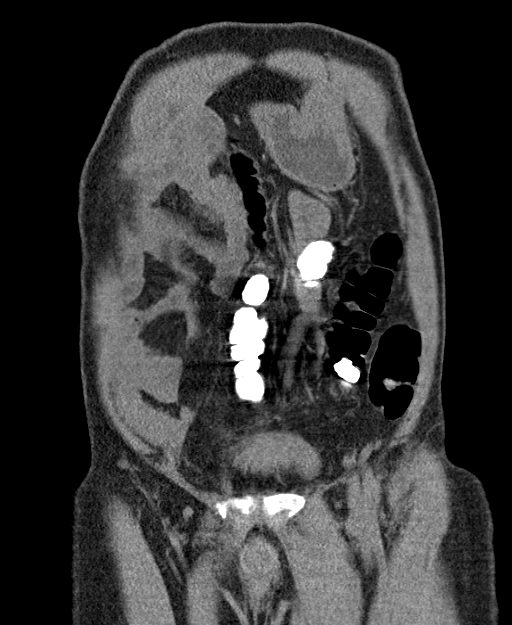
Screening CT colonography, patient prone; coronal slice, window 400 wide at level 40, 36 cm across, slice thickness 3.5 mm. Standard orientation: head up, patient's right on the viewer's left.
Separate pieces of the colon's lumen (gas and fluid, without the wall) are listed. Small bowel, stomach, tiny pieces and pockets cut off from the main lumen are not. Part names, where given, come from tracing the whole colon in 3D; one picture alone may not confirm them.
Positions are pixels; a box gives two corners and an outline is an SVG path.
11 separate pieces of colon lumen.
Transverse colon, near the midline, at x1=231 y1=310 x2=263 y2=397: 2.1 cm wide, filled with fluid, tagged bright, near 2170 HU. Transverse colon, near the midline, at x1=233 y1=158 x2=252 y2=172: 0.9 cm wide, gas only. Transverse colon, near the midline, at x1=246 y1=282 x2=267 y2=304: 0.7 cm wide, fluid-filled, almost no gas, tagged bright, near 2180 HU. Transverse colon, near the midline, at x1=247 y1=191 x2=263 y2=213: 1.1 cm wide, gas only. Sigmoid colon, on the patient's left, at x1=299 y1=240 x2=330 y2=278: 1.7 cm wide, filled with fluid, tagged bright, near 1600 HU. Transverse colon, on the patient's left, at x1=333 y1=328 x2=368 y2=380: 1.9 cm wide, about 30% fluid, tagged bright, near 2200 HU, fluid at x1=334 y1=356 x2=358 y2=380. Transverse colon, on the patient's left, at x1=350 y1=312 x2=373 y2=328: 1.0 cm wide, gas only. Transverse colon, on the patient's left, at x1=358 y1=291 x2=381 y2=312: 1.1 cm wide, gas only. Transverse colon, on the patient's left, at x1=364 y1=269 x2=389 y2=296: 1.5 cm wide, gas-filled, no fluid. Sigmoid colon, on the patient's left, at outline M397 329L416 332L418 351L413 356L416 362L413 382L410 378L388 375L376 381L389 394L399 388H406L410 392L403 410L399 415L390 417L387 415L386 405L373 399L370 379L372 365L383 338L388 332Z: 2.6 cm wide, no fluid. Transverse colon, on the patient's left, at x1=373 y1=237 x2=397 y2=265: 1.5 cm wide, no fluid.